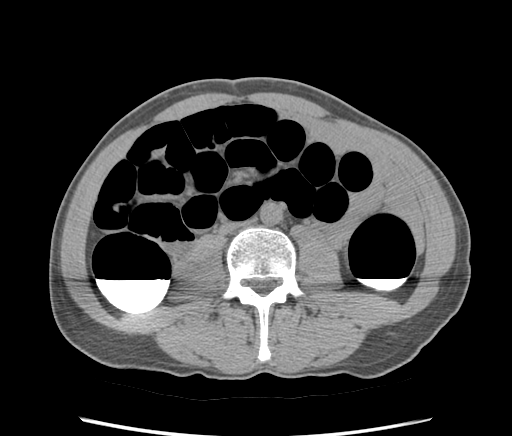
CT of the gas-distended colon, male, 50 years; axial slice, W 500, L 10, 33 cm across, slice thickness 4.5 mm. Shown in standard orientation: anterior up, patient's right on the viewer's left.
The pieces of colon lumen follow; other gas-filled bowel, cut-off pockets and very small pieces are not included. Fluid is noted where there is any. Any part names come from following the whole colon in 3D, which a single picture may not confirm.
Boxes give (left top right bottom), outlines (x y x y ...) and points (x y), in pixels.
The fluid lies against the posterior wall of the bowel, so the patient is supine (face up).
Level: about 3 cm above the top of the iliac crests. Colon lumen: 2 pieces.
1. Ascending colon, on the patient's right: (93 233 169 312); 3.9 cm wide; about 45% fluid, tagged bright, near 1330 HU, up to 25 mm deep, fluid at (97 274 168 312).
2. Descending colon, on the patient's left: (349 215 414 289); 4.2 cm wide; about 10% fluid, tagged (1100 HU), up to 9 mm deep, fluid at (358 276 404 289).